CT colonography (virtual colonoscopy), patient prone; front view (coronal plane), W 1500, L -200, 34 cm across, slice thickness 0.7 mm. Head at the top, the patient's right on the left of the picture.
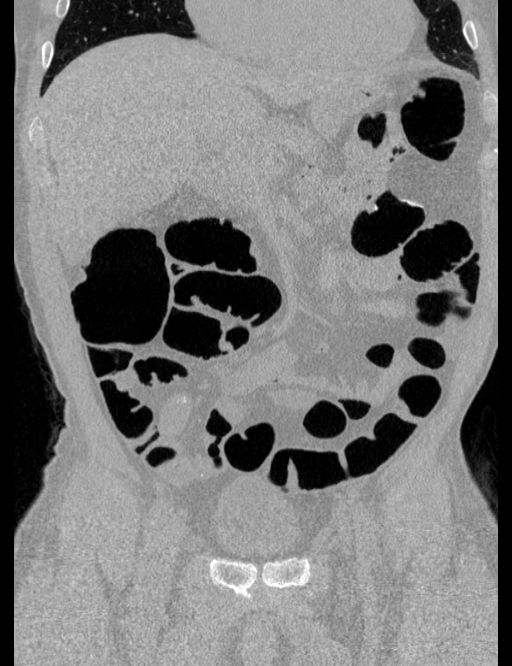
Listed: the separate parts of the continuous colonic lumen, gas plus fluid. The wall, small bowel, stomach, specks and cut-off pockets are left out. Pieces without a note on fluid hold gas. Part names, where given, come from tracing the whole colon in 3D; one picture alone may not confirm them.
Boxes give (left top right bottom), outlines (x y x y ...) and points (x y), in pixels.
8 separate pieces of colon lumen.
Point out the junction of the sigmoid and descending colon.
On the patient's left, (399 376 440 416), 2.2 cm wide.
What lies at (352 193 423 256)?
Transverse colon, 2.7 cm wide, gas, with bright residue at its wall.
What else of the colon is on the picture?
Cecum, on the patient's right, (71 229 168 343), 5.6 cm wide.
Transverse colon, on the patient's right, (165 218 255 272), 2.9 cm wide.
Sigmoid colon, on the patient's left, (270 449 345 488), 2.4 cm wide.
Sigmoid colon, on the patient's left, outline (390 413 405 423 415 425 411 433 373 470 356 476 350 475 346 448 361 437 375 441 377 439 374 431 376 424), 2.2 cm wide.
Splenic flexure running into the transverse colon, on the patient's left, (401 78 463 159), 3.1 cm wide.
Descending colon, on the patient's left, (418 293 448 324), 1.6 cm wide.